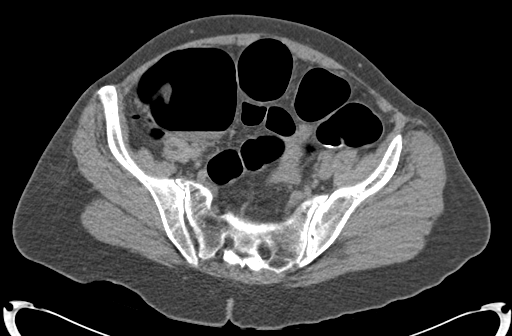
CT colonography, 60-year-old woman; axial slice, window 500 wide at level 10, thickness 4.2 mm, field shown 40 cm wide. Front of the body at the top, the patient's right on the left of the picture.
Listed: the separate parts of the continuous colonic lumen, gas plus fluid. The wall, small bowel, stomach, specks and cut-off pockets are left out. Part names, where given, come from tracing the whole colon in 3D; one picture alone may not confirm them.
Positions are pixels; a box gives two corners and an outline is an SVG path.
The fluid lies against the back wall of the bowel, so the patient is supine.
Level: about 7 cm below the iliac crests. The open lumen of the colon shows in 6 places.
1. Cecum, on the patient's right: x1=141 y1=49 x2=235 y2=150; 4.8 cm wide; 15% of it is fluid, not tagged, about 30 HU, up to 17 mm deep, fluid at x1=168 y1=129 x2=225 y2=150.
2. Sigmoid colon, near the midline: x1=208 y1=151 x2=241 y2=181; 2.0 cm wide; filled with gas.
3. Transverse colon, near the midline: x1=239 y1=40 x2=291 y2=100; 4.0 cm wide; no fluid.
4. Sigmoid colon, near the midline: x1=242 y1=137 x2=282 y2=168; 1.6 cm wide; filled with gas.
5. Transverse colon, on the patient's left: x1=296 y1=69 x2=348 y2=120; 3.3 cm wide; no fluid.
6. Sigmoid colon, on the patient's left: x1=318 y1=104 x2=381 y2=145; 2.8 cm wide; gas-filled; some tagged residue lies along the wall.